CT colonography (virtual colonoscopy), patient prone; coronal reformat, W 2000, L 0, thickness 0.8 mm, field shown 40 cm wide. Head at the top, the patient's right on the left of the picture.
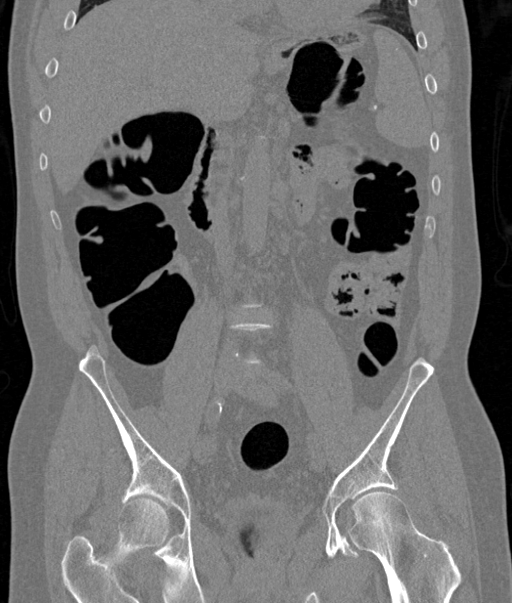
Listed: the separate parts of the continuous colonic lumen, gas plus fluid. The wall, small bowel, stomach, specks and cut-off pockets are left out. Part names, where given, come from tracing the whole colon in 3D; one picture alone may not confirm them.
In pixels: boxes by their left, top, right and bottom edges, outlines as x,y pairs in turn, points as (x, y).
10 separate pieces of colon lumen.
1. Upper cecum or lowest ascending colon, on the patient's right: (l=76, t=203, r=176, b=306); 4.7 cm wide; gas-filled, no fluid.
2. Transverse colon running into the right colic (hepatic) flexure, on the patient's right: outline (160,113,189,114,198,119,203,130,191,169,177,189,161,192,146,176,139,177,151,190,147,195,137,194,124,183,98,187,86,180,85,172,97,161,105,162,110,178,114,175,115,159,124,168,127,158,147,163,153,149,151,135,147,134,139,146,133,147,124,141,122,128,143,116); 3.7 cm wide; filled with gas.
3. Cecum, on the patient's right: outline (165,270,168,275,177,273,184,279,193,301,167,355,154,363,143,363,126,355,113,340,109,314,148,289); 5.0 cm wide; gas only.
4. Sigmoid colon near the rectum, near the midline: (l=241, t=422, r=287, b=469); 3.3 cm wide; no fluid.
5. Descending colon running into the left colic (splenic) flexure, on the patient's left: (l=287, t=43, r=342, b=112); 3.5 cm wide; filled with gas.
6. Transverse colon, on the patient's left: (l=332, t=219, r=347, b=244); 1.1 cm wide; gas only.
7. Left colic (splenic) flexure, on the patient's left: outline (352,58,360,64,361,70,357,72,356,75,363,75,363,82,361,85,352,89,353,91,357,92,357,96,354,99,343,103,339,100,341,96,341,91,347,81,346,72); 1.1 cm wide; gas-filled, no fluid.
8. Transverse colon, on the patient's left: (l=348, t=161, r=418, b=252); 3.4 cm wide; gas only.
9. Junction of the sigmoid and descending colon, on the patient's left: outline (361,353,363,353,370,360,377,370,374,375,371,376,364,374,360,370,358,360); 1.1 cm wide; gas-filled, no fluid.
10. Junction of the sigmoid and descending colon, on the patient's left: (l=364, t=322, r=396, b=364); 2.3 cm wide; gas-filled, no fluid.